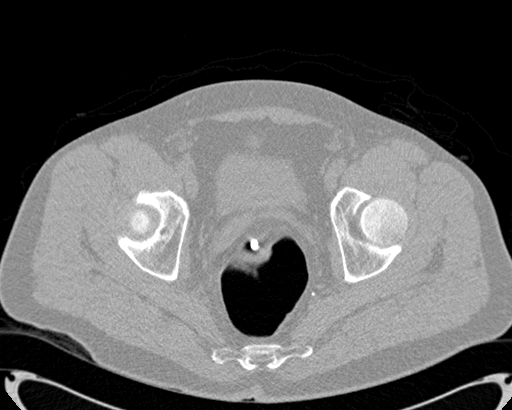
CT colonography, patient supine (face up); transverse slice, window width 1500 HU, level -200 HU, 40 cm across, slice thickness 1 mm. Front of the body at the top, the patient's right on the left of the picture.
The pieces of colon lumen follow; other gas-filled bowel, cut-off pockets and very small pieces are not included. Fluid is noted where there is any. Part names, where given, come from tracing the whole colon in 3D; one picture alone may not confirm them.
Positions are pixels; a box gives two corners and an outline is an SVG path.
The slice lies about 12 cm below the top of the iliac crests. The open lumen of the colon shows in one place.
1. Rectum near the sigmoid colon, near the midline: outline M282 239L293 241L303 255L307 273L304 288L271 334L244 333L229 316L222 291L223 273L233 270L257 278L258 268L269 261L272 247Z; 4.4 cm wide.
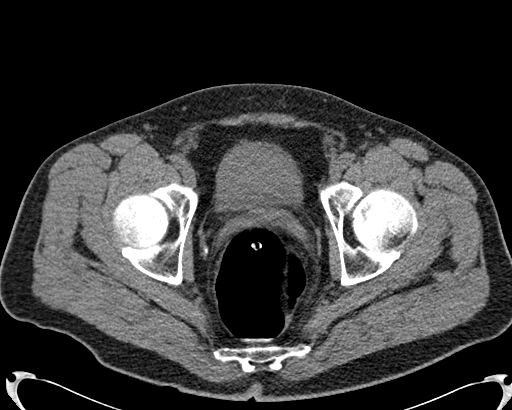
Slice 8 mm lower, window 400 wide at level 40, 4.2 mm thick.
Colon lumen: 2 pieces.
1. Rectum, near the midline: x1=217 y1=232 x2=282 y2=344; 4.4 cm wide; 5% of it is fluid, untagged (80 HU), up to 7 mm deep, fluid at x1=243 y1=336 x2=272 y2=344.
2. Upper rectum or lowest sigmoid colon: x1=292 y1=266 x2=303 y2=293; 0.8 cm wide.
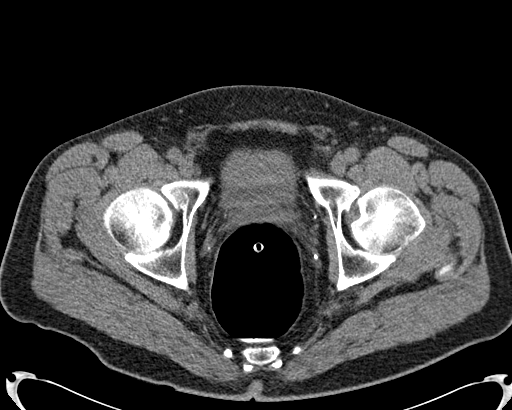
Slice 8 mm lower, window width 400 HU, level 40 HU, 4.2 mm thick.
One piece of colon lumen.
1. Rectum, across the midline: x1=213 y1=226 x2=301 y2=344; 6.8 cm wide; under 5% fluid, tagged bright, near 220 HU, up to 7 mm deep, fluid at x1=237 y1=336 x2=271 y2=344.